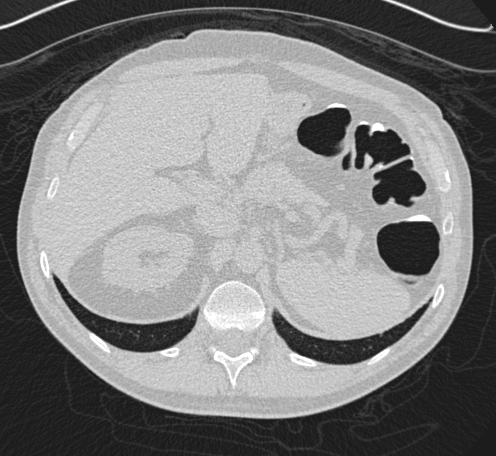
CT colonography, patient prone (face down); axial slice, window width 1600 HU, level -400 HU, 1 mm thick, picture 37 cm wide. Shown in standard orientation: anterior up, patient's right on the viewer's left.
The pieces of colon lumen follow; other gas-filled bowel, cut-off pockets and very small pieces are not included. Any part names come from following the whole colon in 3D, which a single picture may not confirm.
Positions are pixels; a box gives two corners and an outline is an SVG path.
Level: about 12 cm above the top of the iliac crests. Colon lumen: 4 pieces.
Transverse colon, on the patient's left, at x1=298 y1=108 x2=350 y2=155: 2.8 cm wide, gas, with bright residue at its wall. Transverse colon, on the patient's left, at outline M363 121L367 123V134L370 137L373 135L372 126L379 123L386 132L388 130L393 131L400 139V143L408 147L409 152L386 163L381 160L371 166L374 159L366 151L363 154L362 166L356 167L355 133Z: 2.4 cm wide, fluid fills about 5%, contrast-tagged, about 1050 HU, up to 8 mm deep, fluid at x1=371 y1=123 x2=385 y2=133. Splenic flexure running into the transverse colon, on the patient's left, at x1=373 y1=160 x2=425 y2=205: 2.4 cm wide, no fluid. Descending colon near the splenic flexure, on the patient's left, at x1=377 y1=215 x2=439 y2=274: 4.1 cm wide, about 5% fluid, tagged bright, near 910 HU, up to 6 mm deep, fluid at x1=405 y1=215 x2=430 y2=222.